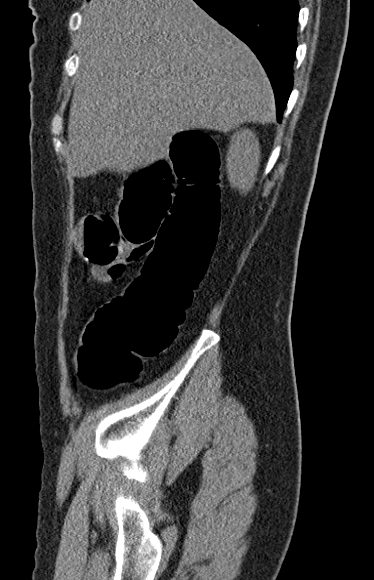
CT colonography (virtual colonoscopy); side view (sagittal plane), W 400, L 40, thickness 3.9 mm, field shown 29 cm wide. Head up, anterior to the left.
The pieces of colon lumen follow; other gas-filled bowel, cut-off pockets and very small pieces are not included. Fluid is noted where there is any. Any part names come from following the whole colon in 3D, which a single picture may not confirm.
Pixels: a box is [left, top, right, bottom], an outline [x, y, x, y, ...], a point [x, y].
Patient prone (face down): fluid settles along the front wall.
The plane lies 9 cm right of the midline. 4 separate pieces of colon lumen.
| Part | Place | Width | Content |
| --- | --- | --- | --- |
| stretch from the right colic (hepatic) flexure to the cecum | outline [190, 131, 212, 140, 218, 160, 215, 181, 207, 183, 218, 190, 219, 216, 205, 270, 190, 290, 184, 316, 166, 345, 151, 355, 130, 348, 129, 354, 139, 362, 139, 369, 132, 376, 91, 383, 82, 377, 75, 364, 80, 349, 86, 348, 83, 339, 88, 326, 96, 320, 99, 309, 124, 298, 130, 286, 143, 275, 162, 225, 174, 214, 171, 210, 177, 190, 203, 183, 181, 182, 189, 178, 177, 174, 170, 154, 175, 142] | 4.8 cm | a little fluid, up to 4 mm deep, fluid at [75, 356, 79, 367] |
| transverse colon | [75, 217, 115, 262] | 2.5 cm | 20% of it is fluid, not tagged, about 30 HU, up to 9 mm deep, fluid at [75, 223, 86, 254] |
| transverse colon near the right colic (hepatic) flexure | [120, 170, 171, 242] | 3.4 cm | gas |
| transverse colon running into the right colic (hepatic) flexure | [154, 164, 171, 180] | 0.7 cm | gas |